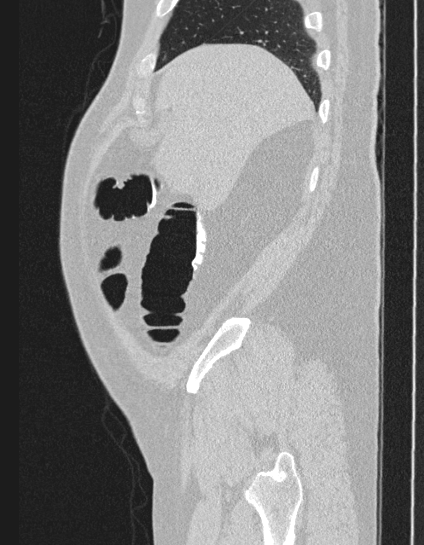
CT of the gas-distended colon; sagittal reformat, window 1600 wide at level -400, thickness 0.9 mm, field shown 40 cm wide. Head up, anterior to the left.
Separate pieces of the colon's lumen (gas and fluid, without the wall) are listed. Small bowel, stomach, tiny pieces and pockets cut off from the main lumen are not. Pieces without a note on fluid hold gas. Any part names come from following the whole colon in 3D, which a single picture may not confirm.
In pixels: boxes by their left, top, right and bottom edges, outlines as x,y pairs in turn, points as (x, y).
The fluid lies against the posterior wall of the bowel, so the patient is supine (face up).
The plane lies 14 cm right of the midline. Colon lumen: 4 pieces.
| Part | Place | Width | Content |
| --- | --- | --- | --- |
| transverse colon running into the right colic (hepatic) flexure | (l=95, t=175, r=151, b=220) | 2.6 cm | gas, with bright residue at its wall |
| ascending colon | (l=141, t=210, r=204, b=325) | 4.6 cm | 10% of it is fluid, contrast-tagged, about 560 HU, fluid at (l=191, t=212, r=204, b=270) |
| cecum-ascending junction | (l=148, t=329, r=178, b=341) | 1.1 cm | gas |
| ascending colon near the right colic (hepatic) flexure | (l=174, t=203, r=192, b=207) | 0.4 cm | gas |